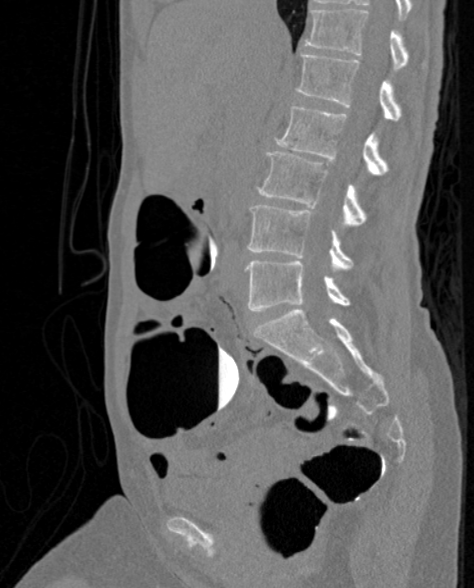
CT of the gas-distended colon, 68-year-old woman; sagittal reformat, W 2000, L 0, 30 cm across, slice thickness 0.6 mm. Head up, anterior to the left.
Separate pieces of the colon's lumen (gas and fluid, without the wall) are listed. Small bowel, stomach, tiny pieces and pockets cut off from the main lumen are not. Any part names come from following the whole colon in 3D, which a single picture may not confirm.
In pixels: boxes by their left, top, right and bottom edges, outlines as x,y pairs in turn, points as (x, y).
Patient supine: fluid settles along the back wall.
The plane lies in the midline. 8 separate pieces of colon lumen.
Cecum at (l=127, t=328, r=238, b=437): 5.4 cm wide, 10% of it is fluid, contrast-tagged, about 1150 HU, up to 14 mm deep, fluid at (l=216, t=342, r=238, b=410). Transverse colon at (l=135, t=196, r=193, b=300): 3.4 cm wide, filled with gas. Cecum at (l=135, t=322, r=157, b=332): 0.6 cm wide, filled with gas. Transverse colon at (l=199, t=237, r=217, b=274): 0.8 cm wide, 55% of it is fluid, contrast-tagged, about 950 HU, up to 7 mm deep, fluid at (l=207, t=237, r=217, b=265). Sigmoid colon at outline (269,356,278,357,284,366,285,372,280,379,281,384,298,383,300,386,309,389,306,399,297,408,289,408,278,403,269,394,268,388,260,378,257,366,260,361): 1.6 cm wide, filled with gas. Rectum at (l=262, t=478, r=326, b=556): 3.4 cm wide, gas-filled, no fluid. Sigmoid colon at outline (320,393,325,393,325,401,327,405,332,405,335,407,336,411,334,417,328,422,327,420,325,420,322,427,316,429,315,431,307,431,306,429,299,428,296,424,297,419,301,418,306,420,308,423,311,423,320,414,320,402,316,399,317,395,319,395): 0.9 cm wide, fluid fills about 25%, tagged (890 HU), up to 7 mm deep, fluid at (l=325, t=405, r=336, b=422). Upper rectum or lowest sigmoid colon at (l=302, t=446, r=385, b=502): 3.1 cm wide, fluid fills about 5%, contrast-tagged, about 600 HU, up to 6 mm deep, fluid at (l=377, t=453, r=385, b=477).